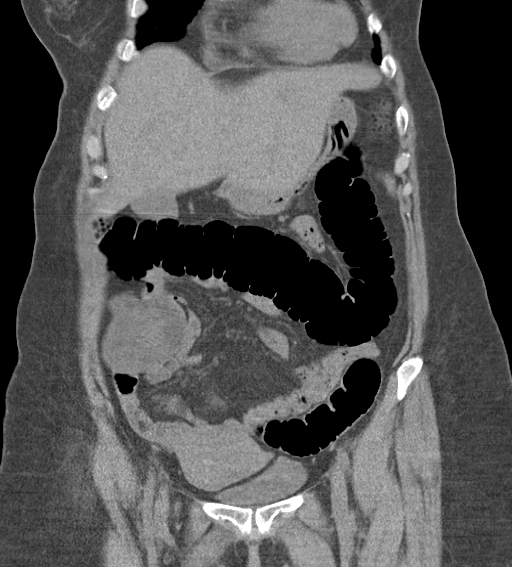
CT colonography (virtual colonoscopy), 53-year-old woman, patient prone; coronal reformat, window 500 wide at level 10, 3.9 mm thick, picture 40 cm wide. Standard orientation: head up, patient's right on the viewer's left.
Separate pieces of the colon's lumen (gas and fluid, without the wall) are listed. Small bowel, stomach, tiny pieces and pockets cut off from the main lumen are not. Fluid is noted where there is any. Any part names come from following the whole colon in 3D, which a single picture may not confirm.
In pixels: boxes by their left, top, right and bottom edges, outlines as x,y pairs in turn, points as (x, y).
The open lumen of the colon shows in 4 places.
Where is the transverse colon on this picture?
Across the midline, outline (340,160,357,167,347,185,360,179,372,194,368,205,375,214,368,220,379,221,391,263,393,306,377,333,359,343,317,340,308,334,306,318,295,319,291,305,283,309,275,303,277,290,270,297,237,289,224,278,231,272,215,275,213,265,207,276,187,271,186,264,177,273,164,266,162,256,137,275,123,275,103,242,109,233,112,245,121,219,134,224,131,243,144,223,154,224,157,232,159,223,171,221,176,231,181,227,181,236,186,227,199,227,203,237,205,226,221,222,232,227,233,241,240,227,260,228,289,239,308,264,317,261,330,270,342,288,338,298,354,306,350,280,363,287,369,282,353,273,362,265,346,260,354,250,341,249,333,236,337,231,323,225,320,205,326,201,316,190,320,172), 4.7 cm wide, a trace of fluid.
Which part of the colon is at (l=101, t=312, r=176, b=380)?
Cecum, 4.2 cm wide, filled with fluid, not tagged, about 30 HU.
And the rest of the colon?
Cecum, on the patient's right, (l=113, t=292, r=137, b=306), 1.1 cm wide, filled with fluid, not tagged, about 10 HU.
Sigmoid colon near the descending colon, on the patient's left, outline (361,358,371,360,377,368,376,391,365,410,335,433,333,439,324,446,318,444,318,450,307,453,290,453,266,441,271,423,300,421,305,428,309,424,308,415,321,415,317,414,321,405,327,407,327,413,335,415,338,412,331,397,346,387,345,376), 2.5 cm wide, almost all gas.